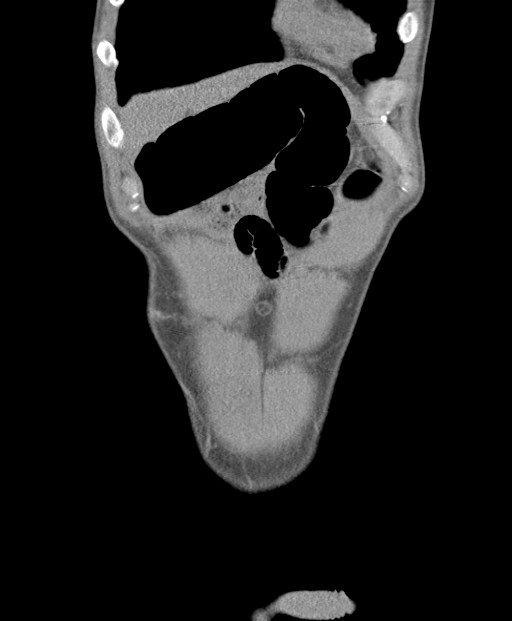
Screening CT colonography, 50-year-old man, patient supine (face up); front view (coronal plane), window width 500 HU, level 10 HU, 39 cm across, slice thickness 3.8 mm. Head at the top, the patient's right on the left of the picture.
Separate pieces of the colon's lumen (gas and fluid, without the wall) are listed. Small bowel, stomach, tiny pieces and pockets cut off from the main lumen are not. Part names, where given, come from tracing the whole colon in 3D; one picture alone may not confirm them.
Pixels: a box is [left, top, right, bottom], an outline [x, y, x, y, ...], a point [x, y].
2 separate pieces of colon lumen.
1. Transverse colon running into the right colic (hepatic) flexure, across the midline: outline [294, 66, 311, 69, 331, 82, 348, 111, 344, 132, 339, 134, 347, 141, 345, 163, 329, 183, 308, 185, 326, 189, 330, 205, 304, 239, 289, 238, 278, 229, 267, 193, 268, 179, 278, 170, 279, 154, 304, 128, 306, 112, 301, 105, 297, 107, 301, 119, 296, 131, 263, 165, 187, 205, 165, 212, 149, 205, 146, 185, 136, 165, 147, 145, 155, 145, 167, 130, 182, 121, 229, 105, 258, 81, 271, 75, 277, 78, 281, 71]; 5.8 cm wide; gas only.
2. Transverse colon, on the patient's left: outline [361, 173, 366, 175, 367, 177, 369, 176, 369, 173, 374, 175, 374, 177, 368, 177, 368, 181, 366, 182, 367, 186, 362, 190, 350, 190, 348, 186, 350, 182]; 1.1 cm wide; no fluid.